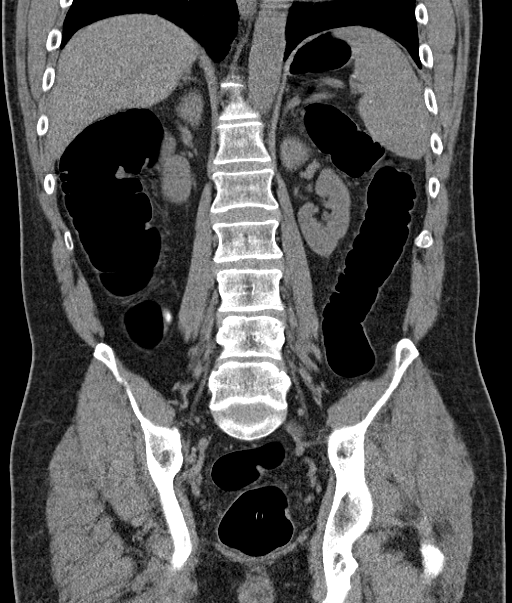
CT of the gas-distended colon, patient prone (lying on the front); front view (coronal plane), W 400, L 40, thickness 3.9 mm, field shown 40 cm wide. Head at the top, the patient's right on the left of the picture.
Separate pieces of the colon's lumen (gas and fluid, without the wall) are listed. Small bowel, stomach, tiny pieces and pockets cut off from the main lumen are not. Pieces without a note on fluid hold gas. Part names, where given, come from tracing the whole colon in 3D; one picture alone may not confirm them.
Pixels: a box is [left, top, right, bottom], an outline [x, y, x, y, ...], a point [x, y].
Colon lumen: 7 pieces.
Hepatic flexure running into the ascending colon, on the patient's right, at [61, 110, 159, 268]: 5.1 cm wide. Ascending colon near the cecum, on the patient's right, at [103, 272, 147, 293]: 1.5 cm wide. Cecum, on the patient's right, at [129, 305, 160, 343]: 2.4 cm wide. Rectosigmoid region, near the midline, at outline [271, 446, 280, 450, 279, 461, 271, 466, 256, 461, 253, 465, 256, 475, 251, 480, 238, 486, 226, 487, 217, 483, 213, 478, 214, 466, 220, 459, 231, 454]: 2.5 cm wide. Rectum, near the midline, at [219, 488, 291, 554]: 4.5 cm wide. Descending colon, on the patient's left, at outline [323, 106, 331, 107, 349, 120, 357, 134, 363, 133, 369, 137, 370, 146, 379, 146, 373, 154, 376, 156, 381, 150, 381, 155, 360, 174, 352, 175, 339, 167, 333, 161, 333, 155, 324, 151, 311, 135, 306, 124, 306, 114]: 3.0 cm wide. Descending colon near the sigmoid colon, on the patient's left, at outline [384, 168, 406, 175, 411, 184, 413, 196, 406, 210, 406, 235, 388, 273, 374, 287, 372, 302, 357, 321, 371, 352, 371, 362, 366, 370, 344, 375, 336, 372, 328, 359, 324, 314, 332, 296, 342, 293, 337, 286, 340, 277, 347, 274, 348, 256, 355, 249, 367, 219, 369, 188, 378, 171]: 3.5 cm wide.